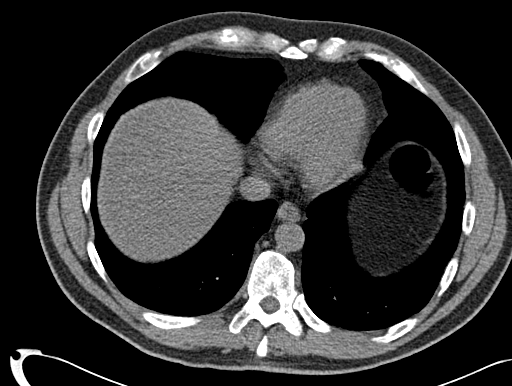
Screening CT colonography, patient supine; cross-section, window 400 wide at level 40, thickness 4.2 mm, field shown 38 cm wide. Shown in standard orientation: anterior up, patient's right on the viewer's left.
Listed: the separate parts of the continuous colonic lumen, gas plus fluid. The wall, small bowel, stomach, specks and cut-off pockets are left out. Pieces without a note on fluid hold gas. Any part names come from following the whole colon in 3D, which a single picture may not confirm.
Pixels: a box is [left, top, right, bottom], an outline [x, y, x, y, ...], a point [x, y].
The slice lies about 22 cm above the top of the iliac crests. The open lumen of the colon shows in one place.
| Part | Side | Place | Width |
| --- | --- | --- | --- |
| splenic flexure | on the patient's left | [393, 148, 428, 189] | 2.3 cm |